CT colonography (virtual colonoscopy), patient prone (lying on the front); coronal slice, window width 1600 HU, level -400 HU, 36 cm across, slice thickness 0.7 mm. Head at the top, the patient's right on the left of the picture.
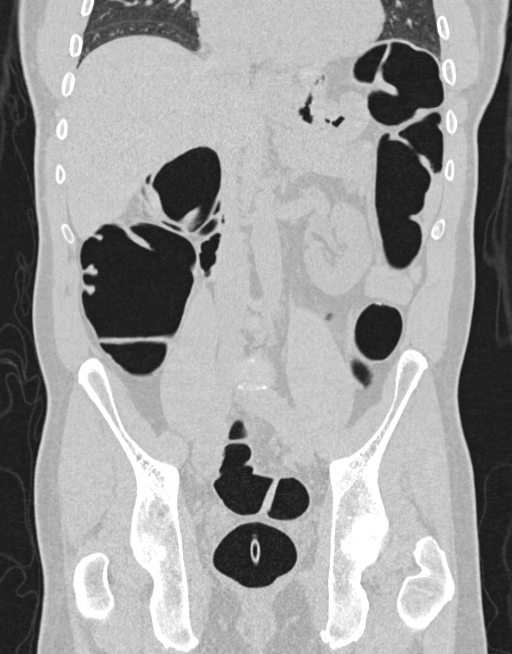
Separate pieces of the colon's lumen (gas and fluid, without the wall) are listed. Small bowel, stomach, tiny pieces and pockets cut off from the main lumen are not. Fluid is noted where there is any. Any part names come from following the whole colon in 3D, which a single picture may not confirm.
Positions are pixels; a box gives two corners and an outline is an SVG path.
Colon lumen: 11 pieces.
Colonic loop, on the patient's right, at x1=81 y1=224 x2=195 y2=337: 6.2 cm wide. Colonic loop, on the patient's right, at x1=101 y1=342 x2=165 y2=373: 2.2 cm wide. Colonic loop, on the patient's right, at x1=153 y1=148 x2=219 y2=229: 3.8 cm wide. Colonic loop, near the midline, at outline M234 444L249 448V457L242 464L250 466L252 474L271 479L259 509L253 513L242 514L233 511L225 504L214 485L222 474L220 469L226 455L225 448Z: 2.9 cm wide. Rectum, near the midline, at x1=214 y1=523 x2=295 y2=586: 4.3 cm wide. Colonic loop, near the midline, at x1=230 y1=422 x2=242 y2=438: 0.8 cm wide. Colonic loop, near the midline, at x1=268 y1=478 x2=308 y2=519: 2.4 cm wide. Colonic loop, on the patient's left, at outline M383 44H385L386 46L375 69L373 79L371 81L358 79L355 75L354 69L359 58L365 55L368 51Z: 1.4 cm wide. Colonic loop, on the patient's left, at x1=355 y1=305 x2=401 y2=358: 3.1 cm wide. Colonic loop, on the patient's left, at outline M392 43L406 44L415 51L427 53L435 61L442 100L437 106H419L405 120L386 124L376 120L368 105L372 93L399 95L396 86L386 81L383 75V65L391 52Z: 3.2 cm wide. Colonic loop, on the patient's left, at outline M433 113L439 116L436 126L442 141L441 167L435 172L429 158L415 154L429 175L421 208L408 216L419 226L420 244L409 263L395 266L388 261L384 249L376 206L378 148L382 136L388 134L389 141L412 149V144L399 133Z: 3.5 cm wide.